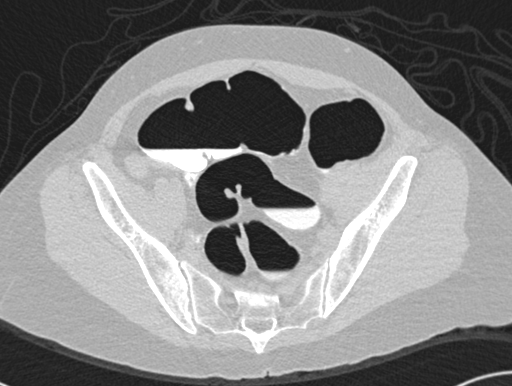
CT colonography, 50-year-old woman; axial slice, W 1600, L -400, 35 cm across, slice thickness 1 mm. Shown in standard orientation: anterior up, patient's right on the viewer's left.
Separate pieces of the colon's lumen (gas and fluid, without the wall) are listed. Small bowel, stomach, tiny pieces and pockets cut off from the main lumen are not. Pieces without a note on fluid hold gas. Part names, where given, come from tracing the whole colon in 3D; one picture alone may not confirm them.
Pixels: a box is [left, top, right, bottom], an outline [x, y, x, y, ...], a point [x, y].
Patient supine (lying on the back): fluid settles along the back wall.
Height: about 8 cm below the top of the iliac crests. Colon lumen: 5 pieces.
1. Transverse colon, near the midline: outline [245, 71, 271, 79, 301, 109, 304, 123, 296, 147, 269, 154, 249, 148, 242, 141, 230, 154, 209, 158, 193, 180, 187, 179, 182, 169, 152, 158, 141, 149, 139, 131, 153, 112, 176, 99, 184, 99, 183, 107, 192, 112, 192, 92, 216, 81, 223, 81, 229, 91, 229, 79]; 4.5 cm wide; about 15% fluid, contrast-tagged, about 880 HU, fluid at outline [141, 146, 145, 148, 235, 148, 235, 151, 224, 157, 209, 158, 193, 180, 187, 179, 182, 169, 169, 162, 150, 157, 141, 149].
2. Sigmoid colon, across the midline: outline [242, 154, 257, 157, 274, 180, 311, 200, 317, 207, 316, 221, 304, 228, 285, 226, 267, 216, 251, 196, 244, 197, 238, 182, 234, 185, 235, 192, 229, 187, 223, 189, 226, 198, 236, 201, 236, 212, 217, 220, 206, 217, 197, 202, 197, 182, 212, 165]; 2.4 cm wide; fluid fills about 20%, contrast-tagged, about 390 HU, up to 16 mm deep, fluid at [261, 205, 317, 228].
3. Rectosigmoid region, near the midline: [205, 224, 244, 274]; 2.1 cm wide.
4. Sigmoid colon, near the midline: outline [252, 221, 268, 227, 295, 250, 298, 256, 297, 260, 292, 267, 285, 269, 286, 272, 289, 272, 287, 276, 270, 279, 263, 275, 264, 269, 258, 266, 250, 251, 249, 238, 244, 226]; 2.5 cm wide; about 10% fluid, about 170 HU, up to 7 mm deep, fluid at [262, 269, 289, 279].
5. Sigmoid colon, on the patient's left: [309, 99, 383, 167]; 3.9 cm wide.
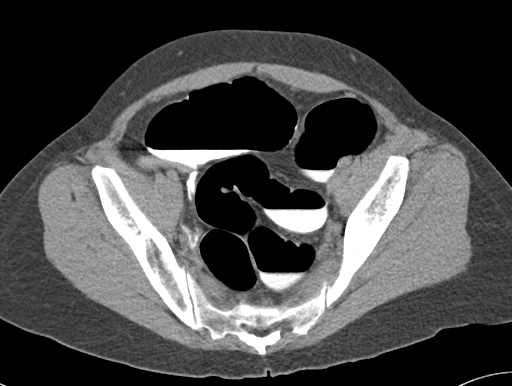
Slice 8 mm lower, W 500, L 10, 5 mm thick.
Colon lumen: 5 pieces.
1. Transverse colon, near the midline: [146, 80, 296, 163]; 4.7 cm wide; fluid fills about 10%, tagged bright, near 600 HU, up to 13 mm deep, fluid at [148, 145, 247, 163].
2. Sigmoid colon, across the midline: outline [243, 157, 261, 163, 266, 179, 285, 187, 288, 196, 297, 191, 316, 195, 326, 207, 323, 224, 307, 232, 284, 228, 267, 216, 260, 200, 244, 193, 235, 182, 230, 187, 222, 184, 218, 190, 222, 195, 234, 194, 247, 206, 251, 213, 248, 226, 234, 230, 204, 220, 196, 202, 202, 179, 215, 166]; 2.8 cm wide; 20% of it is fluid, tagged bright, near 400 HU, up to 20 mm deep, fluid at [264, 204, 326, 232].
3. Rectosigmoid region, near the midline: [201, 232, 254, 288]; 2.7 cm wide.
4. Sigmoid colon, near the midline: [250, 231, 311, 289]; 2.9 cm wide; fluid fills about 30%, tagged bright, near 250 HU, up to 14 mm deep, fluid at [261, 269, 306, 289].
5. Sigmoid colon, on the patient's left: [298, 99, 373, 179]; 3.6 cm wide; 5% of it is fluid, tagged bright, near 280 HU, up to 9 mm deep, fluid at [300, 166, 331, 179].
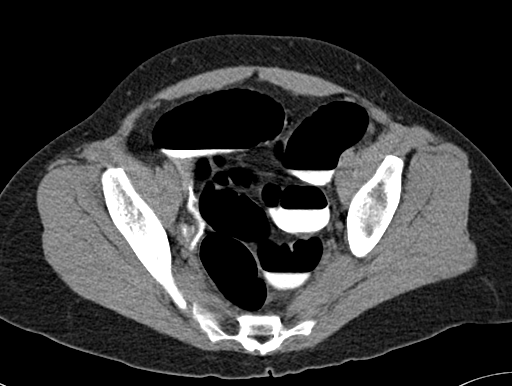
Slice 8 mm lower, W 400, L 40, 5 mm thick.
7 separate pieces of colon lumen.
1. Transverse colon, near the midline: [156, 92, 282, 157]; 3.8 cm wide; 5% of it is fluid, tagged (460 HU), up to 8 mm deep, fluid at [161, 146, 224, 157].
2. Sigmoid colon, near the midline: [201, 191, 265, 238]; 2.5 cm wide.
3. Rectosigmoid region, near the midline: outline [211, 235, 235, 241, 248, 251, 256, 272, 248, 276, 245, 283, 250, 285, 259, 282, 263, 286, 265, 296, 259, 306, 252, 307, 234, 300, 209, 273, 201, 257, 201, 248, 203, 241]; 3.0 cm wide.
4. Sigmoid colon, near the midline: [261, 240, 320, 289]; 2.5 cm wide; about 35% fluid, tagged bright, near 260 HU, up to 14 mm deep, fluid at [265, 269, 312, 289].
5. Sigmoid colon, near the midline: [265, 188, 278, 204]; 0.8 cm wide.
6. Sigmoid colon, on the patient's left: [273, 187, 327, 232]; 2.9 cm wide; about 65% fluid, contrast-tagged, about 410 HU, up to 19 mm deep, fluid at [273, 205, 327, 232].
7. Sigmoid colon, on the patient's left: outline [334, 103, 356, 106, 366, 116, 366, 123, 360, 134, 339, 152, 333, 177, 324, 184, 313, 184, 287, 170, 287, 146, 307, 119, 312, 120, 323, 107]; 3.4 cm wide; 15% of it is fluid, contrast-tagged, about 330 HU, up to 13 mm deep, fluid at [287, 166, 337, 184].